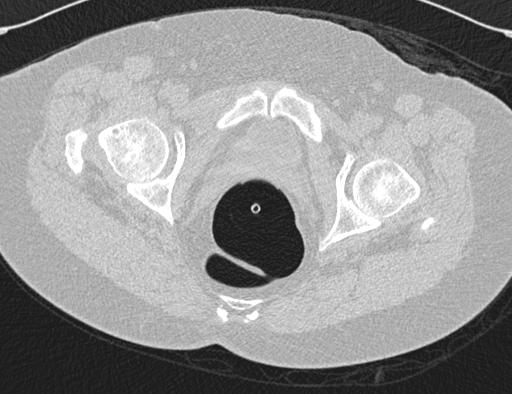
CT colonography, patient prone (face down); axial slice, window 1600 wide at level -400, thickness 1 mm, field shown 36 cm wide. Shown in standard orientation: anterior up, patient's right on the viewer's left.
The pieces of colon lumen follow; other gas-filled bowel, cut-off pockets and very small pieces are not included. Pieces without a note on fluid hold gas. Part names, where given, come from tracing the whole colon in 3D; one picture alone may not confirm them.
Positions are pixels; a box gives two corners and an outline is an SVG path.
Height: about 14 cm below the iliac crests. Colon lumen: one piece.
1. Rectum, across the midline: x1=206 y1=181 x2=303 y2=286; 5.5 cm wide.